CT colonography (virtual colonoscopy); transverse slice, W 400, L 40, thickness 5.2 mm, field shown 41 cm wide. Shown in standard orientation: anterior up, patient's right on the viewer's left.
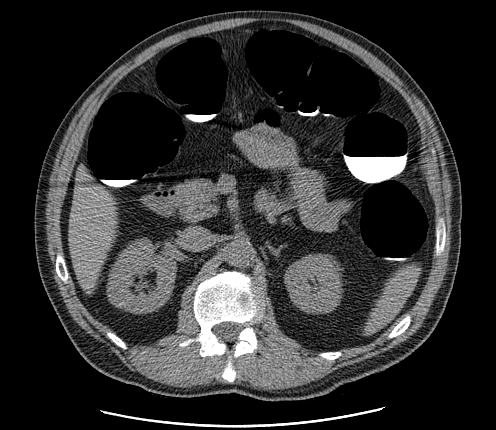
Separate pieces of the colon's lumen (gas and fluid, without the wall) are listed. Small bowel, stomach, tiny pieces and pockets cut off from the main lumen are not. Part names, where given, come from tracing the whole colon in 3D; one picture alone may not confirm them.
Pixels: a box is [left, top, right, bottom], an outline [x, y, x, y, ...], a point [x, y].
The fluid lies against the posterior wall of the bowel, so the patient is supine (lying on the back).
Height: about 12 cm above the iliac crests. Colon lumen: 5 pieces.
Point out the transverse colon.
On the patient's right, [158, 44, 225, 113], 4.0 cm wide, gas-filled; some tagged residue lies along the wall; on the patient's left, outline [275, 31, 308, 39, 316, 45, 302, 75, 304, 87, 320, 50, 325, 48, 326, 63, 332, 55, 343, 54, 371, 73, 373, 77, 366, 87, 376, 85, 374, 100, 360, 110, 338, 114, 323, 111, 320, 103, 315, 103, 311, 111, 303, 111, 302, 98, 293, 109, 288, 109, 279, 97, 286, 89, 269, 93, 249, 60, 250, 42, 259, 37, 256, 60, 268, 35], 4.4 cm wide, gas, with bright residue at its wall; on the patient's left, [344, 115, 405, 181], 4.9 cm wide, about 40% fluid, contrast-tagged, about 890 HU, up to 24 mm deep, fluid at [345, 153, 405, 181].
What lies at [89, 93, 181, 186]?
Ascending colon near the right colic (hepatic) flexure, 5.5 cm wide, fluid fills about 5%, tagged bright, near 1230 HU, up to 8 mm deep, fluid at [101, 177, 134, 186].
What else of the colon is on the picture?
Descending colon, on the patient's left, [362, 182, 426, 260], 4.7 cm wide, under 5% fluid, tagged bright, near 320 HU, up to 4 mm deep, fluid at [387, 256, 402, 260].